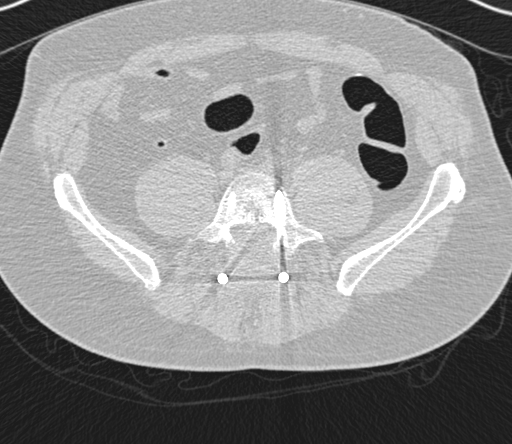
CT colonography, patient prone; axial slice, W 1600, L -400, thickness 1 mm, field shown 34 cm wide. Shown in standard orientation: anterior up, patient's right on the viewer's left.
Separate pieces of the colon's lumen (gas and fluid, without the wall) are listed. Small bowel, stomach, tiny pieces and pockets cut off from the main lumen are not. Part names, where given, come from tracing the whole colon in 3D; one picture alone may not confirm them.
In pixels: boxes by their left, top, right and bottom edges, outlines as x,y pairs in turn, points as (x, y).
Height: about 2 cm below the iliac crests. Colon lumen: 3 pieces.
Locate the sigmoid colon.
Near the midline, (l=205, t=95, r=252, b=130), 2.0 cm wide, no fluid; sigmoid colon near the descending colon, on the patient's left, outline (353,77,365,77,371,80,396,103,403,127,403,146,367,134,365,118,376,108,377,103,375,101,365,103,358,110,349,105,343,93,343,85), 2.3 cm wide, gas-filled, no fluid.
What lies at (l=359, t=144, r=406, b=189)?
Sigmoid-descending junction, 2.1 cm wide, gas only.